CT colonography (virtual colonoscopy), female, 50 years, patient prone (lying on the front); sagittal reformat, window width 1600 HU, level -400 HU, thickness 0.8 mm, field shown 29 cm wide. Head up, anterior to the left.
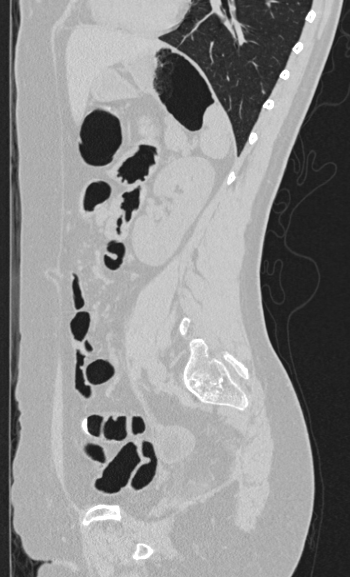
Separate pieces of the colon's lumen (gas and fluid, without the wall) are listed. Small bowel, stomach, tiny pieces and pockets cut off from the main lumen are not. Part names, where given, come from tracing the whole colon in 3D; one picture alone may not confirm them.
Boxes give (left top right bottom), outlines (x y x y ...) and points (x y), in pixels.
The plane lies 4 cm left of the midline. 4 separate pieces of colon lumen.
1. Colonic loop: (79 110 121 165); 3.3 cm wide; gas only.
2. Colonic loop: (88 415 101 435); 1.1 cm wide; gas-filled; some tagged residue lies along the wall.
3. Colonic loop: (104 417 125 439); 1.5 cm wide; filled with gas.
4. Colonic loop: (132 417 144 433); 1.0 cm wide; filled with gas.